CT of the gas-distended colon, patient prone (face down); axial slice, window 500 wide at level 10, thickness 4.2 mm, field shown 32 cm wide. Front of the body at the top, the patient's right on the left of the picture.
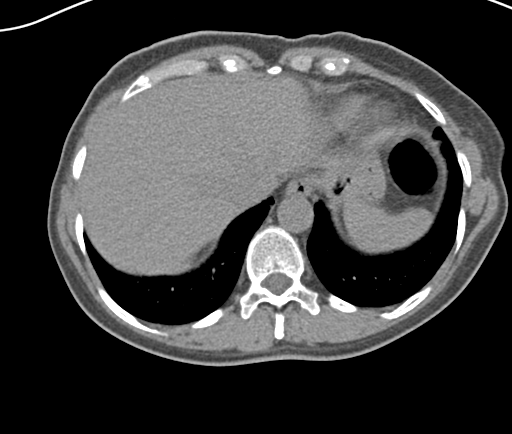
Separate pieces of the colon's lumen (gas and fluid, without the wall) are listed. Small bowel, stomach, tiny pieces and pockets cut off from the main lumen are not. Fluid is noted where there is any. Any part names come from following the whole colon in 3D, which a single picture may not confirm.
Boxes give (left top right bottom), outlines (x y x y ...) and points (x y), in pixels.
Level: about 18 cm above the iliac crests. Colon lumen: one piece.
1. Left colic (splenic) flexure, on the patient's left: (392 143 433 191); 2.3 cm wide.